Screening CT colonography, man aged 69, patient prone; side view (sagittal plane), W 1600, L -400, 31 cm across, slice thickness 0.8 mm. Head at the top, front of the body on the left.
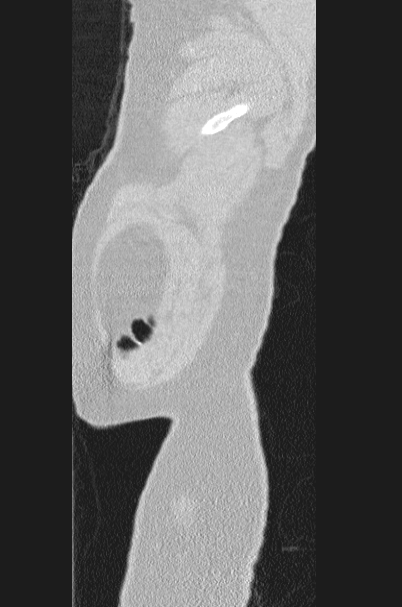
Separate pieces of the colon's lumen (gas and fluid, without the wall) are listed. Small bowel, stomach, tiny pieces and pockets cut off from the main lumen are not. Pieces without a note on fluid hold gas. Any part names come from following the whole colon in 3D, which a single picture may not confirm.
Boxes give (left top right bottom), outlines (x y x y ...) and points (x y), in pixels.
The plane lies 17 cm right of the midline. Colon lumen: 2 pieces.
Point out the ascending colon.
(119 338 134 348), 0.6 cm wide; (132 320 149 340), 1.2 cm wide.